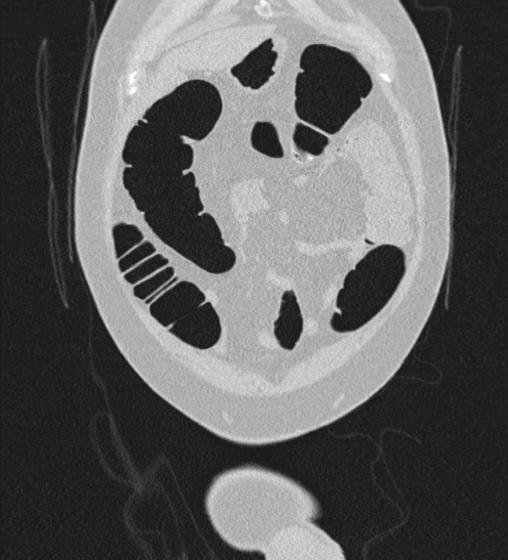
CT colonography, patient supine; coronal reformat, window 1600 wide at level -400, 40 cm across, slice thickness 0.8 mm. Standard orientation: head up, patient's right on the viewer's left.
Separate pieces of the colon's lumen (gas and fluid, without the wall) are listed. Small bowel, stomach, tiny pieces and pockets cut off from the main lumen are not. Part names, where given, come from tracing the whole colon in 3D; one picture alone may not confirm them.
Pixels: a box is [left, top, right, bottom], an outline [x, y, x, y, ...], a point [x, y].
The open lumen of the colon shows in 9 places.
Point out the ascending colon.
On the patient's right, outline [121, 223, 124, 225, 134, 226, 140, 232, 142, 238, 118, 257, 113, 229, 116, 225, 119, 225], 1.8 cm wide, gas only; on the patient's right, outline [145, 243, 150, 244, 154, 251, 131, 264, 124, 270, 122, 270, 119, 265, 120, 260], 0.9 cm wide, gas only; on the patient's right, outline [156, 255, 159, 255, 162, 259, 167, 260, 167, 262, 147, 273, 133, 283, 127, 280, 125, 274], 1.0 cm wide, filled with gas; on the patient's right, outline [168, 267, 170, 267, 173, 271, 166, 281, 143, 298, 140, 298, 135, 295, 134, 288, 136, 286, 147, 281, 148, 279], 1.1 cm wide, gas only.
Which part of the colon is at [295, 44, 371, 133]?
Left colic (splenic) flexure running into the transverse colon, 4.9 cm wide, filled with gas.
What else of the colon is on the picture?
Transverse colon running into the hepatic flexure, on the patient's right, outline [193, 80, 212, 85, 221, 103, 217, 119, 203, 137, 179, 135, 192, 152, 191, 163, 181, 174, 193, 175, 202, 206, 196, 214, 211, 216, 222, 244, 234, 254, 233, 264, 219, 272, 201, 267, 165, 243, 145, 219, 145, 211, 137, 207, 123, 178, 125, 169, 133, 166, 123, 159, 129, 133, 139, 125, 138, 121, 148, 122, 143, 117, 155, 102], 4.4 cm wide, gas-filled, no fluid.
Cecum near the ascending colon, on the patient's right, outline [181, 282, 194, 285, 204, 297, 197, 306, 208, 302, 218, 318, 219, 336, 208, 347, 200, 348, 186, 342, 170, 331, 174, 321, 165, 326, 151, 313, 150, 306], 3.1 cm wide, no fluid.
Transverse colon near the left colic (splenic) flexure, on the patient's left, outline [299, 124, 326, 137, 327, 141, 322, 147, 320, 153, 315, 155, 310, 152, 304, 151, 297, 145, 294, 140, 294, 134, 296, 131, 296, 127], 1.7 cm wide, no fluid.
Sigmoid colon, on the patient's left, outline [384, 245, 397, 248, 403, 255, 404, 269, 396, 287, 365, 323, 351, 330, 334, 329, 331, 320, 335, 313, 342, 313, 337, 306, 337, 298, 344, 288, 346, 276, 369, 252], 3.6 cm wide, filled with gas.